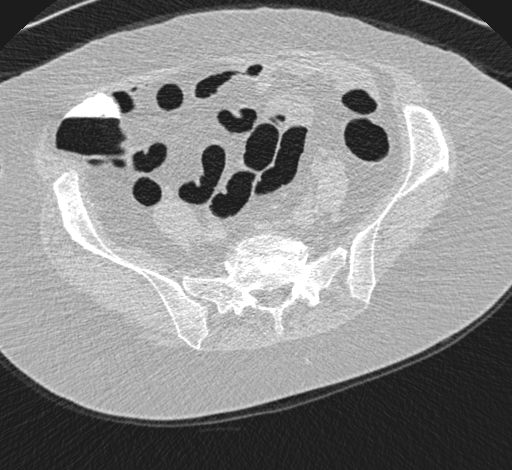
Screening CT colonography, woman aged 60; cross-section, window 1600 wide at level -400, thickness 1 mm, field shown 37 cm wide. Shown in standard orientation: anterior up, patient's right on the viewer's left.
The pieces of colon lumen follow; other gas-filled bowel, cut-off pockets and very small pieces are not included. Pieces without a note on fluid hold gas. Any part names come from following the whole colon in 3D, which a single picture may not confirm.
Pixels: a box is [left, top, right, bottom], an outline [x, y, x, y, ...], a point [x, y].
The fluid lies against the front wall of the bowel, so the patient is prone (face down).
Height: about 4 cm below the iliac crests. 2 separate pieces of colon lumen.
1. Loop of colon, on the patient's right: [57, 94, 123, 154]; 3.8 cm wide; fluid fills about 30%, tagged (960 HU), up to 19 mm deep, fluid at [65, 94, 119, 119].
2. Loop of colon, on the patient's left: [345, 119, 388, 160]; 2.5 cm wide.